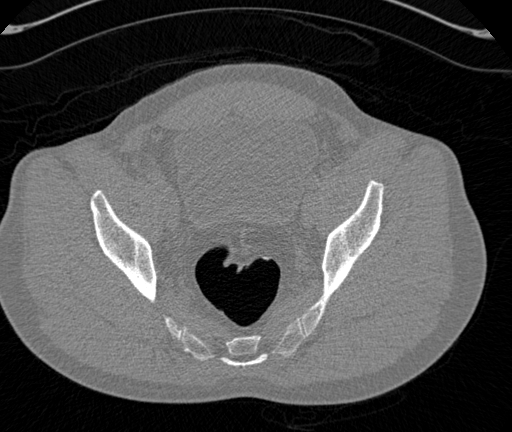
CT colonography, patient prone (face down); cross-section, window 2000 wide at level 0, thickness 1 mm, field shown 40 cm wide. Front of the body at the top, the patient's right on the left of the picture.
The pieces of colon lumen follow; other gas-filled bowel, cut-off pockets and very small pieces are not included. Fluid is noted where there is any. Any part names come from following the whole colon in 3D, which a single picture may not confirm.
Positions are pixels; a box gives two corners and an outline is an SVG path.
Height: about 11 cm below the top of the iliac crests. Colon lumen: one piece.
Upper rectum or lowest sigmoid colon, near the midline, at outline M216 248V251L223 248L227 251L222 266L235 265L236 274L259 259L272 260L279 269L273 299L249 324L241 325L217 308L197 281L198 261Z: 3.8 cm wide.